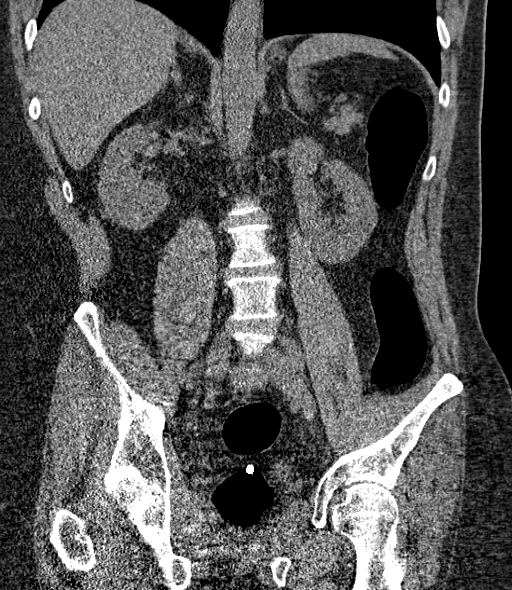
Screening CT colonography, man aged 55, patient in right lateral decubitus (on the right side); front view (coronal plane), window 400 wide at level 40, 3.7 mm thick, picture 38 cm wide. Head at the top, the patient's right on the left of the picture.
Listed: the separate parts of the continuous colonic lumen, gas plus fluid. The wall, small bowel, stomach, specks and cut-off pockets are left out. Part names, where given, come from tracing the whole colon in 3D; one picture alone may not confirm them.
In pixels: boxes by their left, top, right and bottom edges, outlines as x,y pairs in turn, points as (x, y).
Colon lumen: 4 pieces.
Rectum, near the midline, at outline (254,467,258,470,257,473,266,486,266,495,268,497,266,505,258,507,258,510,253,510,248,514,247,519,241,516,237,508,236,511,238,512,234,518,237,518,232,518,228,513,223,513,217,506,214,501,215,494,220,486,237,474,241,478,237,482,239,484,239,494,242,497,247,497,250,491,254,490,252,485): 1.9 cm wide, gas, with bright residue at its wall. Rectum, near the midline, at (l=224, t=404, r=279, b=452): 3.4 cm wide, gas only. Descending colon near the splenic flexure, on the patient's left, at (l=366, t=92, r=426, b=206): 4.3 cm wide, no fluid. Junction of the sigmoid and descending colon, on the patient's left, at (l=371, t=270, r=425, b=384): 3.3 cm wide, gas-filled, no fluid.